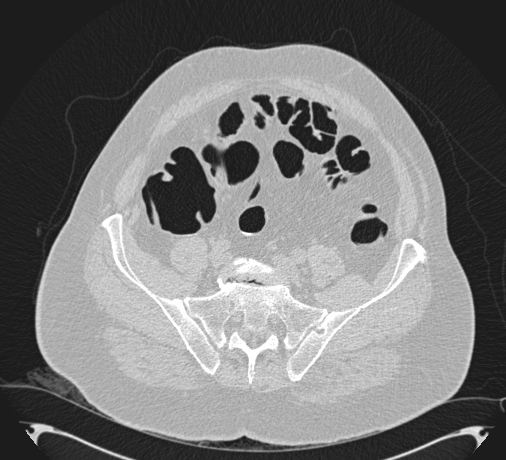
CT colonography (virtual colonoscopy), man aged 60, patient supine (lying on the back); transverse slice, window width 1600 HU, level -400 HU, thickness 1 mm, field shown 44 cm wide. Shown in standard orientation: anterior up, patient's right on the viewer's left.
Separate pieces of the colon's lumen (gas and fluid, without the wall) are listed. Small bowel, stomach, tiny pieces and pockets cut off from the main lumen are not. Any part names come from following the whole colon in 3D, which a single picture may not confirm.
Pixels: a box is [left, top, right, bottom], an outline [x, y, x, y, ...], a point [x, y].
The slice lies about 6 cm below the top of the iliac crests. The open lumen of the colon shows in 6 places.
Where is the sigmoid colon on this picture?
Near the midline, [239, 206, 264, 231], 2.0 cm wide, gas-filled; some tagged residue lies along the wall; on the patient's left, [273, 141, 302, 177], 2.2 cm wide, no fluid.
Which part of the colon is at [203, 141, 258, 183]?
Cecum, 2.8 cm wide, gas only.
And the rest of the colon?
Cecum near the ascending colon, on the patient's right, outline [179, 147, 193, 153, 206, 182, 214, 189, 215, 208, 211, 218, 206, 222, 201, 211, 197, 210, 194, 218, 199, 228, 189, 233, 175, 233, 162, 228, 150, 196, 151, 222, 142, 192, 148, 179, 158, 173, 162, 173, 160, 179, 164, 182, 173, 179, 165, 165, 177, 163, 171, 154], 3.6 cm wide, gas only.
Junction of the sigmoid and descending colon, on the patient's left, [351, 218, 386, 242], 1.9 cm wide, no fluid.
Junction of the sigmoid and descending colon, on the patient's left, [363, 205, 376, 212], 0.6 cm wide, filled with gas.